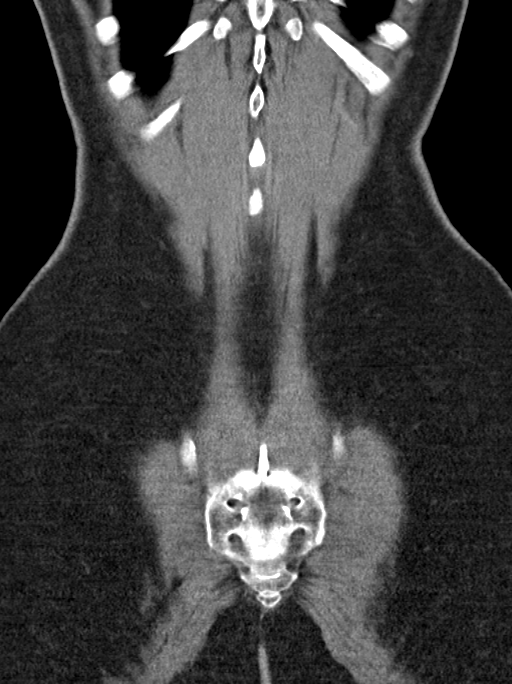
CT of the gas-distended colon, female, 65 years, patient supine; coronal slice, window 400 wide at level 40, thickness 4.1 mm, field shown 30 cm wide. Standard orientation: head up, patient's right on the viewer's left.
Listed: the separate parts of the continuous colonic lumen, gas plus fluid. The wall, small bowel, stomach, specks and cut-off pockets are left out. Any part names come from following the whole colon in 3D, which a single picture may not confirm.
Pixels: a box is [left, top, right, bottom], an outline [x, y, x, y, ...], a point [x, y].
Colon lumen: one piece.
1. Rectum near the sigmoid colon, near the midline: outline [249, 524, 256, 524, 263, 528, 269, 528, 274, 524, 285, 527, 285, 530, 281, 531, 279, 534, 281, 537, 278, 541, 278, 551, 270, 563, 264, 564, 263, 559, 254, 559, 252, 541, 246, 534, 244, 534, 244, 528]; 1.6 cm wide; filled with fluid, contrast-tagged, about 290 HU.